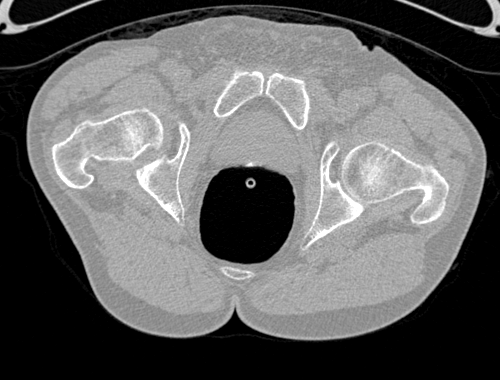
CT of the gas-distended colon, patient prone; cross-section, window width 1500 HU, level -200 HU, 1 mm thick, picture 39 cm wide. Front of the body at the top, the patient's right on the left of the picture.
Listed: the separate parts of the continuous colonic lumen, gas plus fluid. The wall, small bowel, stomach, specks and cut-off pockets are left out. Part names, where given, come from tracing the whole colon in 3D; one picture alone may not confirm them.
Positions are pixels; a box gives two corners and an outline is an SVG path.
Level: about 16 cm below the iliac crests. Colon lumen: one piece.
| Part | Side | Place | Width | Content |
| --- | --- | --- | --- | --- |
| rectum | near the midline | x1=200 y1=163 x2=294 y2=263 | 7.1 cm | under 5% fluid, tagged bright, near 350 HU, up to 4 mm deep, fluid at x1=244 y1=163 x2=254 y2=167 |